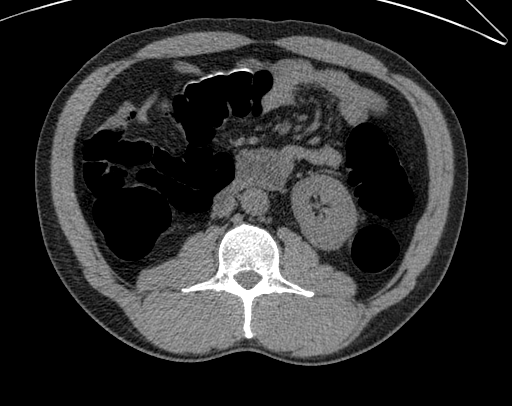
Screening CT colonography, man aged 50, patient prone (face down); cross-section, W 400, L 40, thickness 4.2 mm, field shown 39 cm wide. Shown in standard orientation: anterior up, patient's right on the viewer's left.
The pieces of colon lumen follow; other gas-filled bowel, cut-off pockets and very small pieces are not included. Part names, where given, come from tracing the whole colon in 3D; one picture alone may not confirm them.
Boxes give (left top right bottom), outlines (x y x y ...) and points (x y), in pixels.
Height: about 8 cm above the iliac crests. The open lumen of the colon shows in 5 places.
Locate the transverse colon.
On the patient's right, outline (235 68 249 70 248 87 251 90 255 87 256 75 260 73 267 74 269 86 256 98 251 96 246 100 248 109 242 115 234 113 234 106 225 94 222 100 226 113 221 114 221 121 219 124 206 124 213 132 209 139 201 143 191 141 185 123 175 108 175 100 180 97 188 105 191 102 187 91 189 86), 2.5 cm wide, under 5% fluid, about 160 HU, fluid at (224 68 249 76); on the patient's left, (348 125 411 217), 3.2 cm wide, gas only.
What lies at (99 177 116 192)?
Cecum near the ascending colon, 0.8 cm wide, gas-filled, no fluid.
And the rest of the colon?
Cecum-ascending junction, on the patient's right, (94 188 169 258), 4.4 cm wide, filled with gas.
Descending colon, on the patient's left, (353 227 397 269), 3.1 cm wide, gas-filled, no fluid.